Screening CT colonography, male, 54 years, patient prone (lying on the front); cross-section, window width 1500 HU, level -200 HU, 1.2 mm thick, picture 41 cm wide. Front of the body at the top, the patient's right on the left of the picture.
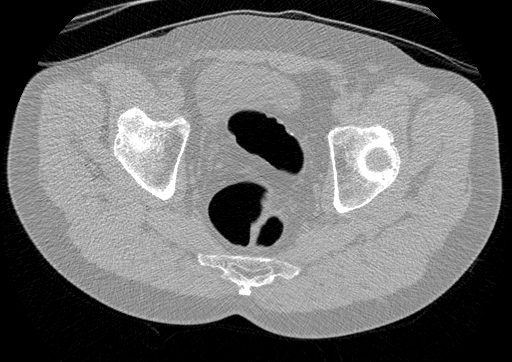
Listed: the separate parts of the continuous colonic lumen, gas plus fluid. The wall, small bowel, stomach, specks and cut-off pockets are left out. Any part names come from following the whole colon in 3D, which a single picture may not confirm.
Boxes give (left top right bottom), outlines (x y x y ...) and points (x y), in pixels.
Height: about 12 cm below the iliac crests. The open lumen of the colon shows in 3 places.
Rectum, near the midline, at (209 183 264 245): 3.6 cm wide, gas only. Sigmoid colon, near the midline, at outline (240 112 258 112 267 118 275 119 277 124 283 126 285 132 295 139 302 153 302 163 298 171 277 168 258 153 250 152 239 144 236 135 229 128 229 120): 3.1 cm wide, no fluid. Rectum, near the midline, at (258 217 282 245): 1.5 cm wide, filled with gas.